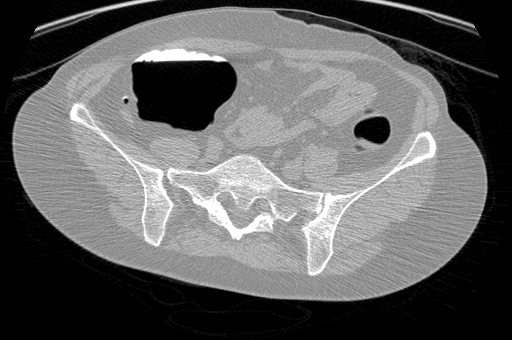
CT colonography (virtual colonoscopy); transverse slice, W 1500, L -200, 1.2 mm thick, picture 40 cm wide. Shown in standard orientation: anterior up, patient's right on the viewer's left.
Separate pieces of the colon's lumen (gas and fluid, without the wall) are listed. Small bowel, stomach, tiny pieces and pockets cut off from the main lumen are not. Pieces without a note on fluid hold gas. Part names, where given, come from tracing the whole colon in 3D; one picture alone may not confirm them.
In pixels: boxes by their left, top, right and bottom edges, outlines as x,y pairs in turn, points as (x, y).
Patient prone (lying on the front): fluid settles along the front wall.
Level: about 4 cm below the iliac crests. The open lumen of the colon shows in 2 places.
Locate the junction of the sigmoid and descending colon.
On the patient's left, (l=355, t=117, r=389, b=142), 1.9 cm wide.
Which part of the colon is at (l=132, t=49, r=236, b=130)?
Cecum, 5.8 cm wide, fluid fills about 15%, tagged (1080 HU), up to 12 mm deep, fluid at (l=135, t=49, r=226, b=63).
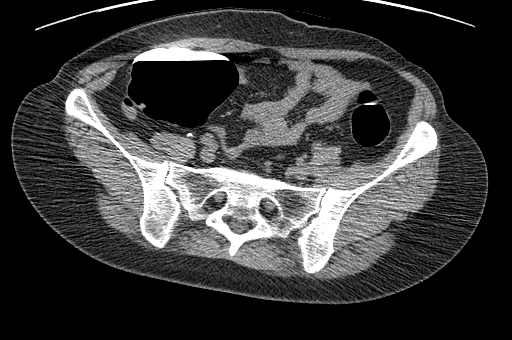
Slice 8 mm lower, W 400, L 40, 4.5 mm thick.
Colon lumen: 2 pieces.
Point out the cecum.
On the patient's right, (l=129, t=48, r=237, b=125), 5.7 cm wide, 15% of it is fluid, contrast-tagged, about 1340 HU, up to 12 mm deep, fluid at (l=134, t=48, r=228, b=63).
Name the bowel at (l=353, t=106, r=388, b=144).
Junction of the sigmoid and descending colon, 2.7 cm wide.
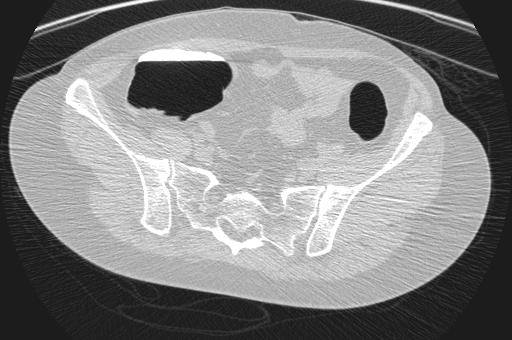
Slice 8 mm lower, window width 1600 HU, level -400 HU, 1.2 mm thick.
The open lumen of the colon shows in 2 places.
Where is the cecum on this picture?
On the patient's right, (l=128, t=49, r=231, b=119), 5.0 cm wide, 15% of it is fluid, tagged (1340 HU), up to 11 mm deep, fluid at (l=139, t=49, r=225, b=62).
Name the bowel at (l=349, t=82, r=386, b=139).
Sigmoid colon near the descending colon, 2.7 cm wide.